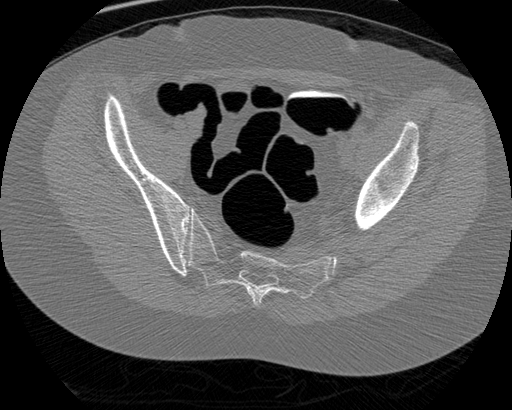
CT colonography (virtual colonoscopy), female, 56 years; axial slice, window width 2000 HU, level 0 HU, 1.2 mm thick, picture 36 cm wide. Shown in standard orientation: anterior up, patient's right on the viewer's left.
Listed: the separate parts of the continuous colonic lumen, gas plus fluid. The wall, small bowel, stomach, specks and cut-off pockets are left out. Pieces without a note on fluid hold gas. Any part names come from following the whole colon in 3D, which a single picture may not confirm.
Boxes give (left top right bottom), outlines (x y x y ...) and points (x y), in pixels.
Patient prone (lying on the front): fluid settles along the front wall.
The slice lies about 9 cm below the iliac crests. The open lumen of the colon shows in 3 places.
Upper rectum or lowest sigmoid colon, near the midline, at (222 174 293 246): 4.1 cm wide. Sigmoid colon, on the patient's left, at (266 135 316 201): 2.8 cm wide. Sigmoid colon, on the patient's left, at (287 91 359 134): 2.8 cm wide, fluid fills about 15%, tagged (1000 HU), up to 7 mm deep, fluid at (289 91 344 100).